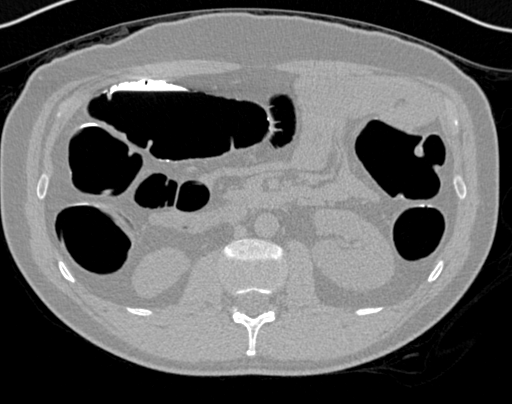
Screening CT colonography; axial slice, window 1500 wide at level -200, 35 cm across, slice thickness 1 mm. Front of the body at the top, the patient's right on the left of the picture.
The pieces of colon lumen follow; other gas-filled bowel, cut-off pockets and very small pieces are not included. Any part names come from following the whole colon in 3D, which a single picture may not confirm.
Positions are pixels; a box gives two corners and an outline is an SVG path.
The fluid lies against the anterior wall of the bowel, so the patient is prone.
Height: about 10 cm above the top of the iliac crests. Colon lumen: 5 pieces.
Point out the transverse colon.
On the patient's right, x1=69 y1=127 x2=141 y2=194, 3.9 cm wide, gas, with bright residue at its wall; on the patient's right, x1=89 y1=79 x2=268 y2=159, 4.6 cm wide, about 10% fluid, contrast-tagged, about 1090 HU, up to 12 mm deep, fluid at x1=105 y1=79 x2=188 y2=96; on the patient's left, x1=356 y1=120 x2=444 y2=198, 3.6 cm wide, gas only.
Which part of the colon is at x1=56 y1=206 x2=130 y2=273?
Ascending colon, 3.7 cm wide, gas only.
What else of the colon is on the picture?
Descending colon, on the patient's left, x1=394 y1=207 x2=443 y2=259, 3.2 cm wide, no fluid.